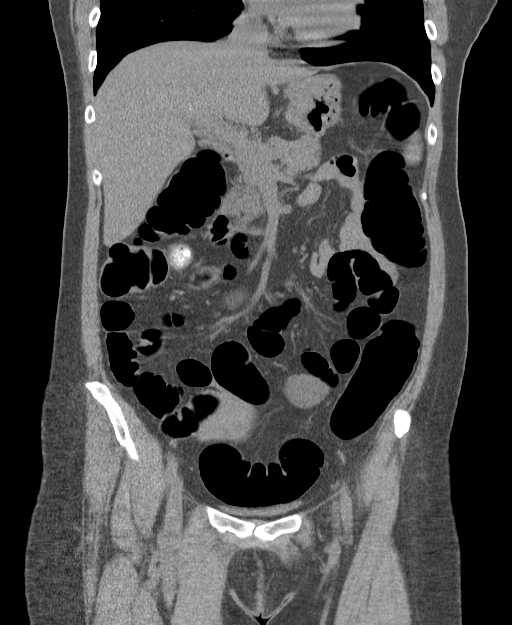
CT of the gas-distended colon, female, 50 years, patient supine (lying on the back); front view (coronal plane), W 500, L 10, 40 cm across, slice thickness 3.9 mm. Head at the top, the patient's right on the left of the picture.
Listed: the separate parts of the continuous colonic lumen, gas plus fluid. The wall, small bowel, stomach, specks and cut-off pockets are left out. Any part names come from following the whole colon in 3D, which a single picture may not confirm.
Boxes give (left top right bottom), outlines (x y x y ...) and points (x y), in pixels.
Colon lumen: 10 pieces.
Ascending colon near the cecum, on the patient's right, at outline (116 245 124 246 128 256 138 257 142 252 146 257 147 277 143 286 136 282 127 283 126 291 118 295 111 295 103 290 102 282 106 266 115 265 119 262 110 253 111 248): 2.1 cm wide, gas-filled, no fluid. Ascending colon, on the patient's right, at (140 225 154 240): 0.8 cm wide, gas-filled, no fluid. Ascending colon, on the patient's right, at outline (190 159 210 161 222 169 224 189 216 195 219 203 211 205 211 213 197 211 203 218 198 226 185 222 185 230 180 231 166 231 153 226 147 218 149 211 153 207 162 209 158 203 160 195 170 189 175 175 184 173 183 165): 3.3 cm wide, filled with gas. Upper cecum or lowest ascending colon, on the patient's right, at (154 252 166 281): 0.9 cm wide, gas only. Cecum, on the patient's right, at (174 250 187 260): 0.7 cm wide, filled with fluid, tagged (210 HU). Sigmoid colon, across the midline, at outline (294 441 313 444 321 452 322 461 316 465 313 481 292 500 231 504 206 486 201 461 203 453 210 448 235 451 240 461 249 465 245 473 247 482 256 465 264 467 266 480 270 465 278 466 281 477 286 479 288 471 282 462 288 455 282 451): 3.3 cm wide, filled with gas. Sigmoid colon, near the midline, at outline (226 343 236 343 245 352 242 368 246 369 248 366 252 366 264 386 264 393 260 400 245 399 222 385 215 377 212 369 212 357 215 350): 2.4 cm wide, gas only. Sigmoid-descending junction, on the patient's left, at outline (391 323 408 325 417 339 409 373 368 427 353 436 342 437 332 427 333 412 360 367 366 346 375 338 385 339 384 327): 3.8 cm wide, filled with gas. Splenic flexure, on the patient's left, at outline (386 82 401 93 397 107 410 106 416 113 415 125 411 130 400 135 393 130 390 123 392 117 391 111 395 105 393 101 389 101 386 104 385 110 381 107 377 112 373 113 373 100 371 98 368 101 366 110 363 112 361 109 363 97 379 90): 1.9 cm wide, gas-filled, no fluid. Descending colon, on the patient's left, at (362 152 422 264): 3.7 cm wide, filled with gas.